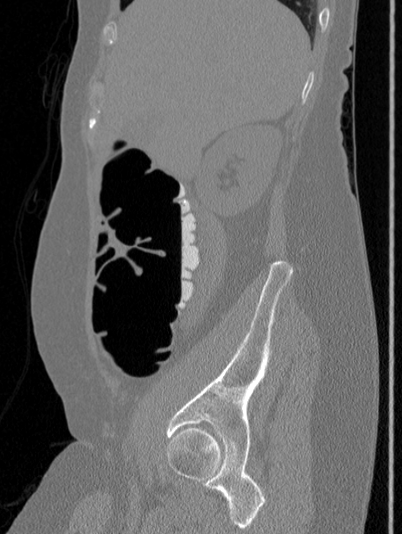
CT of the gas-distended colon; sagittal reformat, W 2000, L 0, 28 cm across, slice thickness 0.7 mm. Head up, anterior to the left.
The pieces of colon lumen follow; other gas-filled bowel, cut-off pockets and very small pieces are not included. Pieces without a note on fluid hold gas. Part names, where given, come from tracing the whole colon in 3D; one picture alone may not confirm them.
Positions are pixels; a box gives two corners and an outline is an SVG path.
The fluid lies against the back wall of the bowel, so the patient is supine (lying on the back).
The plane lies 8 cm right of the midline. Colon lumen: one piece.
Ascending colon near the cecum at x1=93 y1=149 x2=199 y2=376: 4.9 cm wide, fluid fills about 10%, tagged bright, near 520 HU, fluid at x1=175 y1=183 x2=199 y2=312.